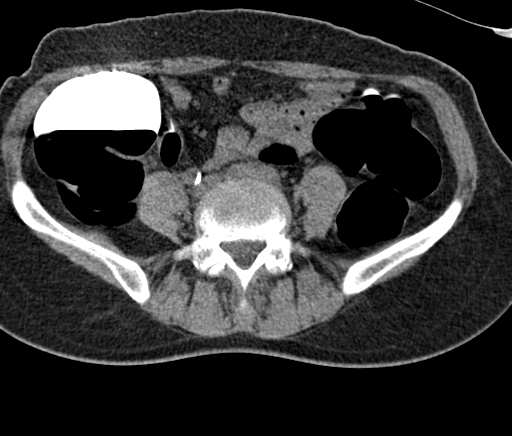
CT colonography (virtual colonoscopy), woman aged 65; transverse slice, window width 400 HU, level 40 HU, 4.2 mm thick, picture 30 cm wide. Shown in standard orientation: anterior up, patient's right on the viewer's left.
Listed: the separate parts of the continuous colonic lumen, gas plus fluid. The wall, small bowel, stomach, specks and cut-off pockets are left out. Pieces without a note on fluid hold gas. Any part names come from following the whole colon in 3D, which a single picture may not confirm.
Boxes give (left top right bottom), outlines (x y x y ...) and points (x y), in pixels.
Patient prone (lying on the front): fluid settles along the front wall.
Height: about 1 cm below the iliac crests. Colon lumen: 4 pieces.
Cecum near the ascending colon, on the patient's right, at (33 83 160 207): 4.2 cm wide, fluid fills about 50%, tagged bright, near 830 HU, up to 36 mm deep, fluid at (33 83 160 143). Ascending colon, on the patient's right, at (109 208 129 219): 0.6 cm wide. Transverse colon, on the patient's left, at outline (367 89 376 91 386 107 397 101 408 127 435 153 438 176 428 192 419 196 406 194 388 180 385 170 369 168 367 158 348 170 317 143 317 128 331 114 371 111): 3.2 cm wide, a little fluid, tagged (480 HU), up to 5 mm deep, fluid at (365 89 378 97). Sigmoid-descending junction, on the patient's left, at (338 183 406 243): 3.1 cm wide.
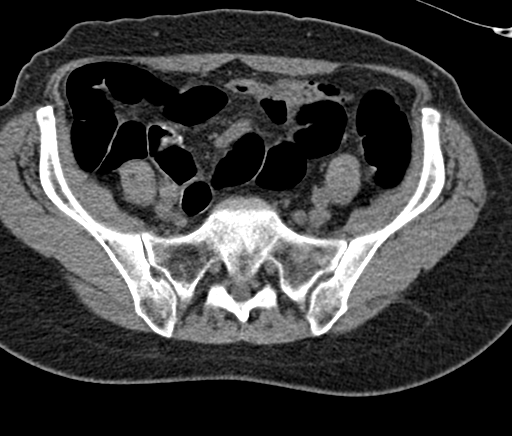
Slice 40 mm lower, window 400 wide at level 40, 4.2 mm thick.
One piece of colon lumen.
Sigmoid-descending junction, on the patient's left, at (358 94 408 180): 2.4 cm wide.
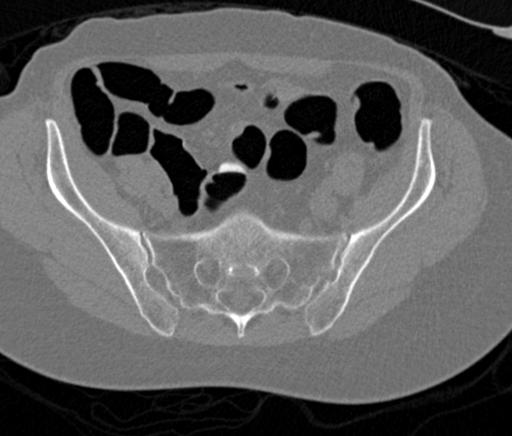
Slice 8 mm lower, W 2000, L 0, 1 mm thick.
Colon lumen: 2 pieces.
Sigmoid colon, near the midline, at outline (226 163 236 164 242 168 242 174 244 176 243 184 237 191 232 192 224 199 217 199 212 207 209 206 207 203 211 197 206 187 215 182 213 177 219 174 218 170 220 166): 1.6 cm wide, 25% of it is fluid, contrast-tagged, about 770 HU, up to 7 mm deep, fluid at (218 163 243 174). Sigmoid colon near the descending colon, on the patient's left, at (355 82 400 148): 2.5 cm wide.